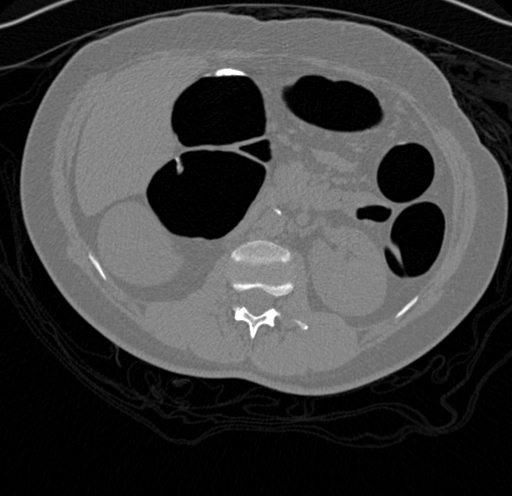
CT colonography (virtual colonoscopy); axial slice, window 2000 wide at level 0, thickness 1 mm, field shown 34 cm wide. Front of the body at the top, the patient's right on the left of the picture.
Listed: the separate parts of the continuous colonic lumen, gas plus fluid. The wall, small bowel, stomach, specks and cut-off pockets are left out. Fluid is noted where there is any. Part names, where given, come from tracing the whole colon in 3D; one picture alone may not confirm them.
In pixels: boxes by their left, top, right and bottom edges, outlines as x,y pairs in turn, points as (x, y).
The fluid lies against the anterior wall of the bowel, so the patient is prone (lying on the front).
The slice lies about 9 cm above the top of the iliac crests. Colon lumen: 6 pieces.
| Part | Side | Place | Width | Content |
| --- | --- | --- | --- | --- |
| hepatic flexure running into the ascending colon | on the patient's right | (l=147, t=150, r=264, b=238) | 5.0 cm | gas |
| transverse colon near the hepatic flexure | near the midline | (l=172, t=68, r=265, b=145) | 4.7 cm | 5% of it is fluid, contrast-tagged, about 1200 HU, up to 6 mm deep, fluid at (l=213, t=68, r=244, b=76) |
| hepatic flexure | near the midline | outline (264,140,268,142,270,156,265,161,251,154,248,151,240,148) | 1.0 cm | gas |
| transverse colon | on the patient's left | (l=284, t=76, r=381, b=130) | 3.3 cm | gas |
| transverse colon | on the patient's left | (l=377, t=144, r=433, b=201) | 3.5 cm | gas |
| descending colon | on the patient's left | (l=385, t=202, r=444, b=275) | 3.3 cm | gas |
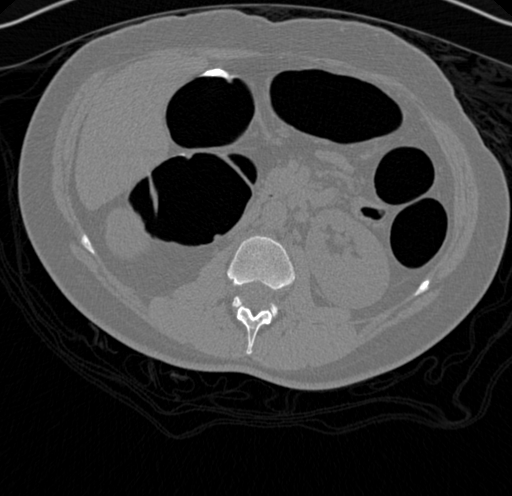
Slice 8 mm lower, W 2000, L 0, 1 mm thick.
Colon lumen: 6 pieces.
| Part | Side | Place | Width | Content |
| --- | --- | --- | --- | --- |
| hepatic flexure running into the ascending colon | on the patient's right | (l=129, t=153, r=250, b=244) | 5.3 cm | gas |
| transverse colon | on the patient's right | (l=166, t=68, r=253, b=147) | 4.8 cm | about 5% fluid, contrast-tagged, about 1100 HU, up to 9 mm deep, fluid at (l=201, t=68, r=233, b=81) |
| hepatic flexure | near the midline | outline (230,155,240,155,251,162,255,169,255,179,253,182,231,159,229,156) | 0.8 cm | gas |
| transverse colon | on the patient's left | (l=270, t=70, r=401, b=142) | 4.4 cm | gas |
| transverse colon | on the patient's left | (l=375, t=147, r=433, b=203) | 3.5 cm | gas |
| descending colon | on the patient's left | (l=391, t=199, r=446, b=267) | 3.5 cm | gas |
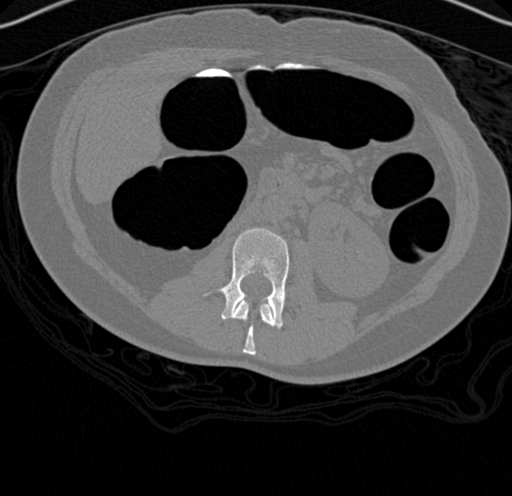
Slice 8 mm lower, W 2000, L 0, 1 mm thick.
Colon lumen: 5 pieces.
| Part | Side | Place | Width | Content |
| --- | --- | --- | --- | --- |
| hepatic flexure running into the ascending colon | on the patient's right | (l=112, t=156, r=246, b=249) | 5.8 cm | gas |
| transverse colon | on the patient's right | (l=161, t=68, r=245, b=150) | 5.0 cm | about 5% fluid, tagged bright, near 1480 HU, up to 7 mm deep, fluid at (l=194, t=68, r=230, b=77) |
| transverse colon | on the patient's left | (l=246, t=64, r=412, b=148) | 4.6 cm | a little fluid, tagged (690 HU), up to 5 mm deep, fluid at (l=274, t=64, r=312, b=71) and (l=251, t=65, r=269, b=70) |
| transverse colon | on the patient's left | (l=372, t=153, r=433, b=208) | 3.2 cm | gas |
| descending colon | on the patient's left | (l=390, t=198, r=448, b=262) | 3.0 cm | gas |